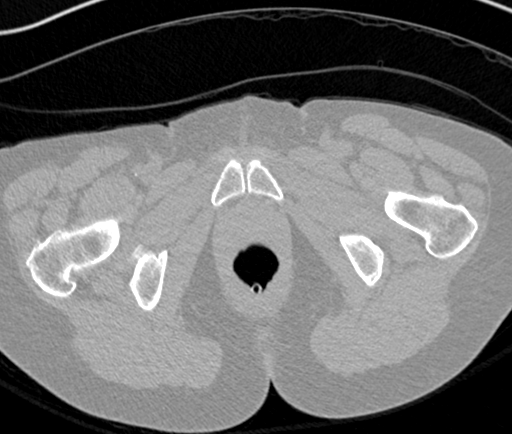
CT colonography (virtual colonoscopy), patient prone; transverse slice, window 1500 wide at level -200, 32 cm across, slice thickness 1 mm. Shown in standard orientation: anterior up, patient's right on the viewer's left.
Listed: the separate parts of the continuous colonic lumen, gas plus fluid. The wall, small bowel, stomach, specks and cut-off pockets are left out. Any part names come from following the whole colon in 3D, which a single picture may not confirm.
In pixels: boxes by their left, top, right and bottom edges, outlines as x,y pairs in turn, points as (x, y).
The slice lies about 15 cm below the iliac crests. The open lumen of the colon shows in one place.
1. Rectum, near the midline: (l=234, t=246, r=277, b=288); 2.2 cm wide; gas only.